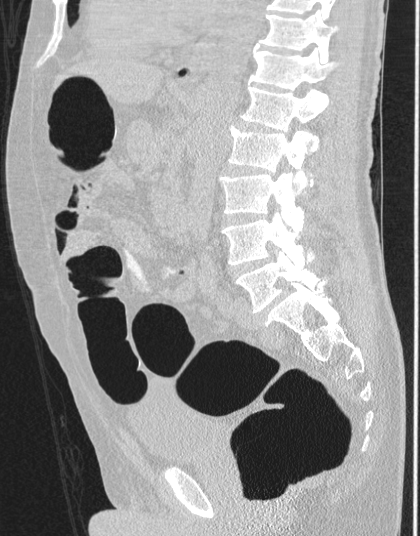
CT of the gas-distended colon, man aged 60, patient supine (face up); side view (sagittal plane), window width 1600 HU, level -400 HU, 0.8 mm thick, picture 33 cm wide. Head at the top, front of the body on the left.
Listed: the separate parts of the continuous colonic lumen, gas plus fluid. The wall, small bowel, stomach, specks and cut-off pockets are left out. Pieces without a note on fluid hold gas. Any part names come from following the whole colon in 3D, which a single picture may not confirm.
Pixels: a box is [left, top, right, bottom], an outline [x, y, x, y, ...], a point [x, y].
The plane lies 1 cm left of the midline. 5 separate pieces of colon lumen.
Transverse colon at [48, 77, 113, 169]: 4.9 cm wide. Sigmoid colon at outline [99, 246, 118, 254, 121, 272, 119, 276, 100, 277, 98, 280, 111, 288, 97, 296, 114, 297, 123, 304, 124, 339, 137, 359, 136, 370, 146, 379, 145, 392, 130, 403, 115, 401, 94, 372, 78, 311, 78, 304, 90, 297, 78, 296, 81, 291, 69, 279, 73, 273, 66, 264]: 3.3 cm wide. Sigmoid colon at [132, 304, 193, 376]: 4.2 cm wide. Sigmoid colon near the rectum at [176, 340, 278, 415]: 5.4 cm wide. Rectum at outline [296, 369, 320, 382, 348, 419, 346, 453, 339, 464, 288, 483, 278, 496, 248, 498, 244, 495, 237, 450, 234, 453, 231, 447, 232, 434, 250, 415, 285, 406, 266, 402, 264, 397, 283, 374]: 5.9 cm wide, gas-filled; some tagged residue lies along the wall.